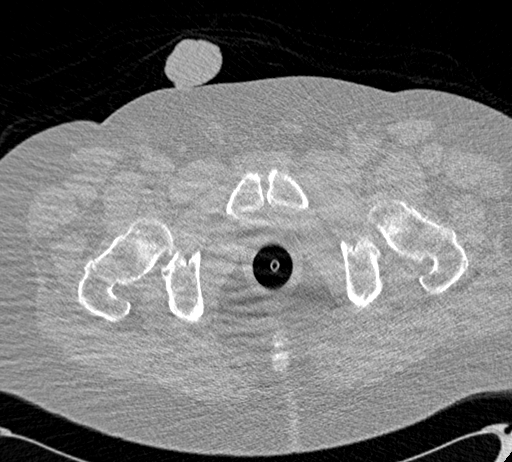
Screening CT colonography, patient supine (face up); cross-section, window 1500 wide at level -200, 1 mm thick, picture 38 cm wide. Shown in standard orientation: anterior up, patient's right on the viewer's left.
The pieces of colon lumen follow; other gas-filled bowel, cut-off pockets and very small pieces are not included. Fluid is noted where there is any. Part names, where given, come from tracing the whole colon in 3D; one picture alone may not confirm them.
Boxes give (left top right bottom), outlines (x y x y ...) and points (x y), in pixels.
Height: about 17 cm below the top of the iliac crests. The open lumen of the colon shows in one place.
1. Rectum, near the midline: (253 246 291 287); 2.8 cm wide.